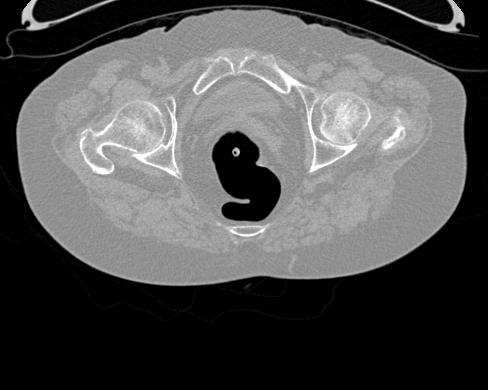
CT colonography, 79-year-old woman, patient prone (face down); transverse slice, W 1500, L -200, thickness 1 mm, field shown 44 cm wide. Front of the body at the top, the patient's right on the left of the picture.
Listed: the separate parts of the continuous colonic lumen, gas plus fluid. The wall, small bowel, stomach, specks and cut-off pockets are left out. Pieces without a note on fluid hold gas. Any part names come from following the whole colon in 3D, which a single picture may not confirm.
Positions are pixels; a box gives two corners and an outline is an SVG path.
Level: about 13 cm below the iliac crests. One piece of colon lumen.
| Part | Side | Place | Width |
| --- | --- | --- | --- |
| rectum | near the midline | outline M236 132L257 147L255 165L269 170L279 182V195L274 206L259 220L229 218L222 212L226 203L250 202L249 198L236 197L224 188L213 160V150L219 140L228 133Z | 3.8 cm |